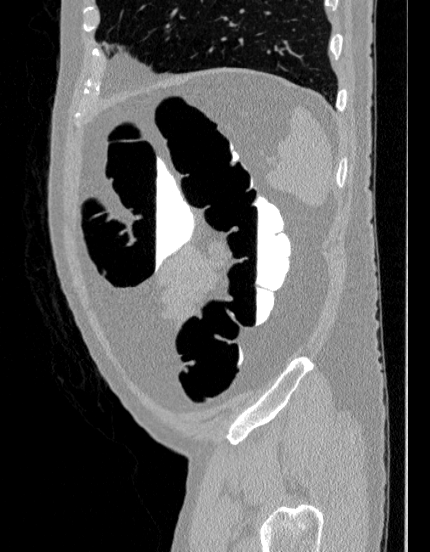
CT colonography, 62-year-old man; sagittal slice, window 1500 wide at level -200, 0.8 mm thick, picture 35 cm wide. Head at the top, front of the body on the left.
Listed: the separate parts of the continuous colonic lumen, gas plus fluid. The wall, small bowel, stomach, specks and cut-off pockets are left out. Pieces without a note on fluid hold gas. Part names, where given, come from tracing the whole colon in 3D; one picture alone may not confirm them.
Positions are pixels; a box gives two corners and an outline is an SVG path.
Patient supine (lying on the back): fluid settles along the back wall.
The plane lies 12 cm left of the midline. The open lumen of the colon shows in 3 places.
Transverse colon at outline M139 141L149 143L154 156L160 158L174 179L193 215V228L189 239L145 279L134 286H115L105 276L107 271L103 268L100 273L90 256L82 226L83 205L94 199L103 209L92 214L90 221L105 213V223L114 220L124 225L117 234L126 233L125 247L137 241L133 224L143 215L134 214L132 207L123 204L106 168L110 143Z: 4.4 cm wide, 30% of it is fluid, tagged (860 HU), up to 33 mm deep, fluid at x1=154 y1=157 x2=193 y2=270. Transverse colon at x1=109 y1=124 x2=139 y2=140: 1.2 cm wide. Descending colon near the sigmoid colon at outline M172 97L196 108L232 143L238 157L229 166L238 162L249 175L244 191L254 190L278 210L290 250L265 320L243 325L224 308L237 335L213 337L237 345L238 370L226 388L201 401L189 397L180 381V373L196 360H182L177 336L191 317L203 318L212 300L233 301L229 271L249 257H234L228 243L239 227L215 229L205 218L211 205L193 206L182 189L190 174L174 166L155 119L157 107Z: 4.4 cm wide, 20% of it is fluid, tagged bright, near 890 HU, up to 33 mm deep, fluid at x1=229 y1=143 x2=238 y2=161 and x1=251 y1=195 x2=290 y2=325.